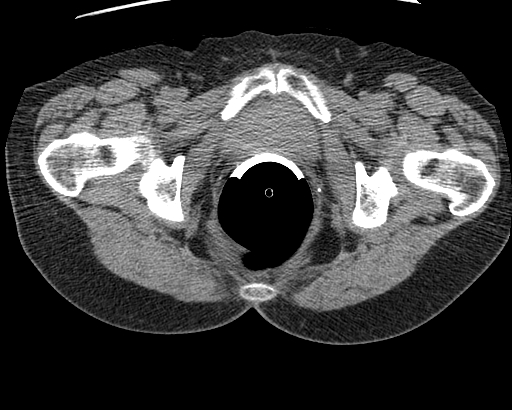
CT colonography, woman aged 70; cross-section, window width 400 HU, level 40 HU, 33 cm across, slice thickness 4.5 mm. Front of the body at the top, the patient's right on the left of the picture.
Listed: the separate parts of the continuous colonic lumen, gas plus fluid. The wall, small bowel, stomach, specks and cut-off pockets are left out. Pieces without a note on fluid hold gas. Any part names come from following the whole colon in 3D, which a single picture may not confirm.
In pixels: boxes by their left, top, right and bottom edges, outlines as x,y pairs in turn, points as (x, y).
Patient prone: fluid settles along the front wall.
The slice lies about 15 cm below the top of the iliac crests. Colon lumen: one piece.
1. Rectum, near the midline: (l=220, t=154, r=311, b=258); 5.7 cm wide; 10% of it is fluid, contrast-tagged, about 890 HU, fluid at (l=231, t=154, r=303, b=180).